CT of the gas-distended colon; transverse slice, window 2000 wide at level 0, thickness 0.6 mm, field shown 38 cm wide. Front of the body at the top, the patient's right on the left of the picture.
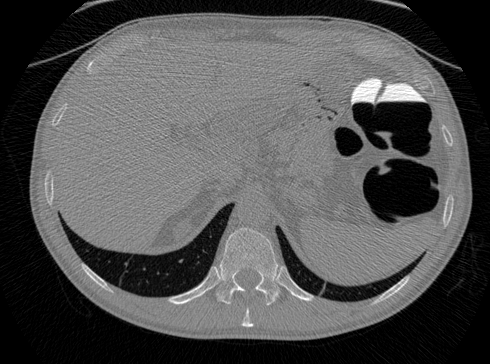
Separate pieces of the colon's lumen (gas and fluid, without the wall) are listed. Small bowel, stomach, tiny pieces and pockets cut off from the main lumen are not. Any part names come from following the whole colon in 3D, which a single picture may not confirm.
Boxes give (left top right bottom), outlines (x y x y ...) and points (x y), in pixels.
The fluid lies against the front wall of the bowel, so the patient is prone.
Height: about 16 cm above the top of the iliac crests. 3 separate pieces of colon lumen.
| Part | Side | Place | Width | Content |
| --- | --- | --- | --- | --- |
| colon | on the patient's left | (335 128 362 155) | 1.8 cm | filled with gas |
| colon | on the patient's left | (352 78 430 155) | 3.9 cm | about 30% fluid, tagged bright, near 870 HU, up to 22 mm deep, fluid at (352 78 426 105) |
| colon | on the patient's left | (363 159 438 221) | 3.8 cm | gas only |
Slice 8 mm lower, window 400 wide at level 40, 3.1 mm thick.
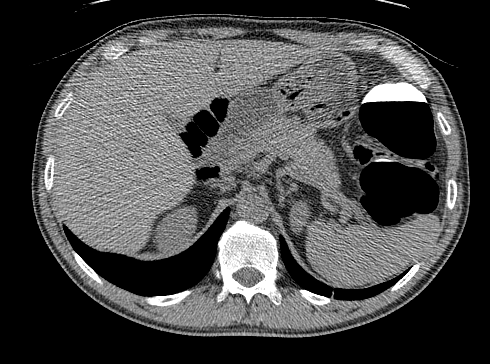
The open lumen of the colon shows in 7 places.
| Part | Side | Place | Width | Content |
| --- | --- | --- | --- | --- |
| colon | on the patient's right | (184 136 198 154) | 0.5 cm | no fluid |
| colon | on the patient's right | (189 125 205 142) | 0.6 cm | filled with gas |
| colon | on the patient's right | outline (205 112 207 112 217 123 214 132 210 134 207 134 198 122 195 121 197 116) | 1.1 cm | no fluid |
| colon | near the midline | (211 101 225 119) | 0.9 cm | no fluid |
| colon | on the patient's left | (360 83 434 156) | 4.7 cm | 25% of it is fluid, contrast-tagged, about 850 HU, up to 18 mm deep, fluid at (363 83 425 105) |
| colon | on the patient's left | (361 163 437 212) | 3.3 cm | gas, with bright residue at its wall |
| colon | on the patient's left | outline (363 198 370 199 393 211 395 213 394 214 397 221 393 223 377 221 368 211 368 209 364 206 366 205 362 202) | 1.2 cm | gas only |
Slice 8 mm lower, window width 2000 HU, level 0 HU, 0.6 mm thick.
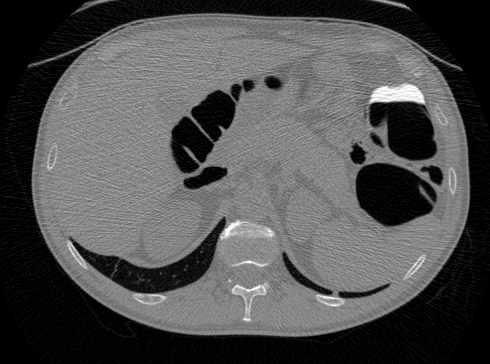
Colon lumen: 6 pieces.
| Part | Side | Place | Width | Content |
| --- | --- | --- | --- | --- |
| colon | on the patient's right | outline (184 117 189 119 212 144 210 151 205 155 203 161 200 161 187 146 181 145 182 149 193 162 198 165 189 172 181 170 171 145 174 141 172 131) | 1.8 cm | gas-filled, no fluid |
| colon | on the patient's right | outline (216 91 226 94 231 99 234 103 234 110 231 121 226 128 222 125 217 125 220 135 214 140 193 116 192 109 199 106 208 95) | 2.5 cm | no fluid |
| colon | near the midline | (232 85 240 99) | 0.6 cm | gas-filled, no fluid |
| colon | near the midline | (266 77 279 87) | 0.7 cm | gas-filled, no fluid |
| colon | on the patient's left | (356 164 435 225) | 4.4 cm | gas only |
| colon | on the patient's left | (369 83 435 159) | 3.4 cm | about 25% fluid, tagged bright, near 910 HU, up to 18 mm deep, fluid at (369 83 424 105) |